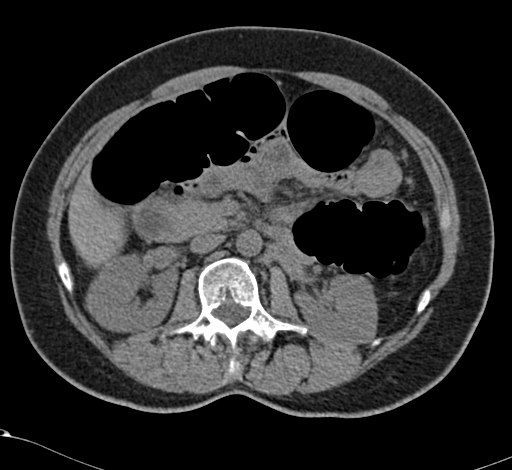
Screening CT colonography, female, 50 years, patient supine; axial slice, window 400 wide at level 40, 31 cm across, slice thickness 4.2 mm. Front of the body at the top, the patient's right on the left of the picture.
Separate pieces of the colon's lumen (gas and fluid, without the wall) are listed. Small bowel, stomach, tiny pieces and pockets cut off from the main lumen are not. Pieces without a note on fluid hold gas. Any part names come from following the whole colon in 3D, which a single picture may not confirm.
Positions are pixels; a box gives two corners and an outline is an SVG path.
Height: about 7 cm above the top of the iliac crests. 3 separate pieces of colon lumen.
1. Colon, on the patient's right: outline M248 74L263 76L273 83L283 102V111L275 125L257 137L233 128V134L246 145L233 160L217 163L206 151L207 165H201L196 175L180 180L166 177L130 201L116 200L100 190L95 178L96 161L132 119L161 104L170 102L176 106L180 97L199 91L211 106L213 97L205 87L226 80L225 85L230 88L238 76Z; 4.5 cm wide.
2. Colon, on the patient's left: x1=289 y1=92 x2=371 y2=170; 4.3 cm wide.
3. Colon, on the patient's left: x1=295 y1=201 x2=420 y2=276; 3.5 cm wide.